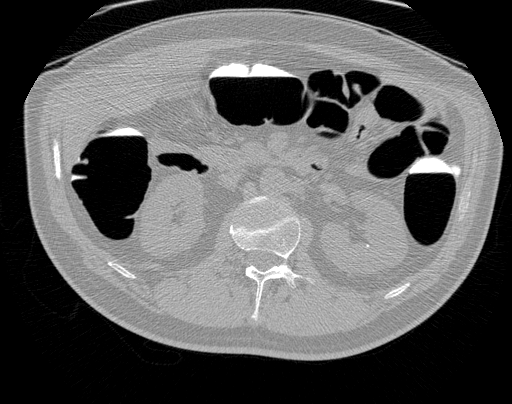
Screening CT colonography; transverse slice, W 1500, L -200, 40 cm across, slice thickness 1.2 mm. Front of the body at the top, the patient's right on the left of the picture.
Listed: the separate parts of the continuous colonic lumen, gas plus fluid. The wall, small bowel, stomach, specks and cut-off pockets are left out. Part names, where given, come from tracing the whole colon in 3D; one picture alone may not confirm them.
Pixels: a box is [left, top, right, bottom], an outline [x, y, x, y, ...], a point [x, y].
The fluid lies against the front wall of the bowel, so the patient is prone.
The slice lies about 10 cm above the top of the iliac crests. Colon lumen: 3 pieces.
Hepatic flexure running into the ascending colon, on the patient's right, at [72, 128, 150, 239]: 4.8 cm wide, about 5% fluid, contrast-tagged, about 740 HU, up to 8 mm deep, fluid at [104, 128, 142, 137]. Transverse colon, across the midline, at [210, 63, 307, 125]: 4.5 cm wide, fluid fills about 20%, tagged (770 HU), up to 13 mm deep, fluid at [211, 63, 294, 79]. Descending colon, on the patient's left, at [404, 158, 455, 244]: 3.9 cm wide, 15% of it is fluid, tagged (750 HU), up to 16 mm deep, fluid at [410, 158, 455, 177].